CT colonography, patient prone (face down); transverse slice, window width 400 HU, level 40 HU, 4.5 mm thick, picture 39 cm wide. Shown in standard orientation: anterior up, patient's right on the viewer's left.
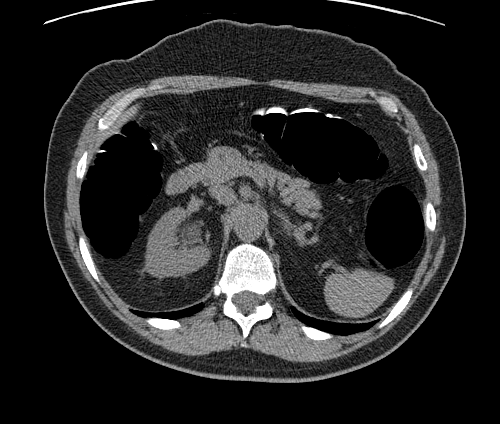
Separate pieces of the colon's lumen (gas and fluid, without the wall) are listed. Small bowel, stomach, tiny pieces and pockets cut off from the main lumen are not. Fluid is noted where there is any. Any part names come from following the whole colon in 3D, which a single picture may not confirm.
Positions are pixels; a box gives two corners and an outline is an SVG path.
The slice lies about 15 cm above the iliac crests. 4 separate pieces of colon lumen.
Right colic (hepatic) flexure, on the patient's right, at outline M128 127L141 131L151 146L149 149L157 153L159 168L147 169L159 175L160 185L154 196L144 193L150 202L143 211H131L137 217L127 222L135 226L125 247L108 254L93 243L100 235L90 236L84 228L81 192L84 182L91 180V167L96 166V160H102L100 154L112 153L105 145L117 136L132 139L125 131Z: 4.4 cm wide. Transverse colon, near the midline, at outline M273 108H278L285 112L276 147L270 138L261 129L264 116L259 114L261 112H265Z: 1.6 cm wide, fluid fills about 20%, contrast-tagged, about 600 HU, fluid at x1=259 y1=108 x2=285 y2=117. Transverse colon, on the patient's left, at x1=280 y1=108 x2=384 y2=182: 4.3 cm wide, a little fluid, tagged (650 HU), up to 5 mm deep, fluid at x1=293 y1=108 x2=316 y2=113. Descending colon, on the patient's left, at x1=366 y1=189 x2=422 y2=265: 4.2 cm wide.
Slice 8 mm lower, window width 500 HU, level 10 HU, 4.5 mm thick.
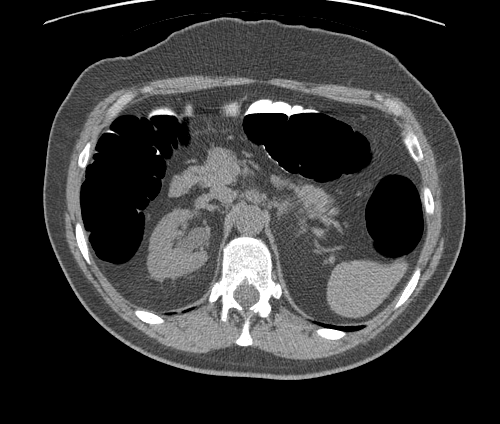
The open lumen of the colon shows in 3 places.
Transverse colon running into the right colic (hepatic) flexure, on the patient's right, at outline M162 110L170 112L176 123V144L167 139L166 155L154 143L150 144L153 155L162 158L164 170L162 176L150 175L160 183L153 198L146 195L144 207H134L132 216L141 214L143 223L138 244L125 260L102 258L90 240L93 232L86 228L82 213L81 192L87 168L96 161V154L104 153L97 149L103 135L122 136L112 128L118 119L132 117L140 124L144 119L157 134L160 129L153 114Z: 4.8 cm wide, under 5% fluid, contrast-tagged, about 440 HU, up to 6 mm deep, fluid at x1=153 y1=110 x2=172 y2=117. Transverse colon, on the patient's left, at outline M259 101L316 110L346 125L353 138L358 135L368 145L361 166L326 180L316 179L315 171L311 177L302 174L300 162L296 171L286 169L262 142L246 131V113Z: 4.4 cm wide, fluid fills about 10%, tagged (760 HU), up to 14 mm deep, fluid at x1=246 y1=101 x2=317 y2=118. Descending colon, on the patient's left, at x1=366 y1=177 x2=422 y2=254: 4.3 cm wide.
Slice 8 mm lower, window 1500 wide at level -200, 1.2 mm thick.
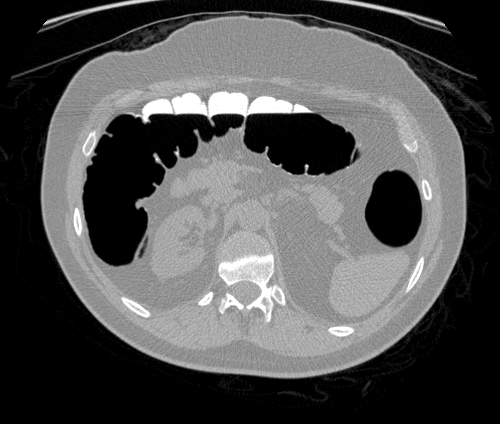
The open lumen of the colon shows in 2 places.
Transverse colon running into the right colic (hepatic) flexure, across the midline, at outline M188 92L205 103L213 93L227 92L244 94L249 102L267 96L301 105L352 136L348 165L311 174L305 163L302 173H292L271 161L268 145L261 152L247 146V115L208 140L196 127L191 155L181 156L177 144L176 160L168 167L152 153L164 170L162 179L134 201L146 213V227L132 259L110 264L93 248L83 203L95 149L103 135L113 136L106 129L115 118L130 115L150 124L143 118L146 104Z: 4.8 cm wide, fluid fills about 15%, tagged (690 HU), up to 23 mm deep, fluid at x1=143 y1=92 x2=311 y2=120. Descending colon, on the patient's left, at x1=365 y1=171 x2=421 y2=246: 4.3 cm wide.